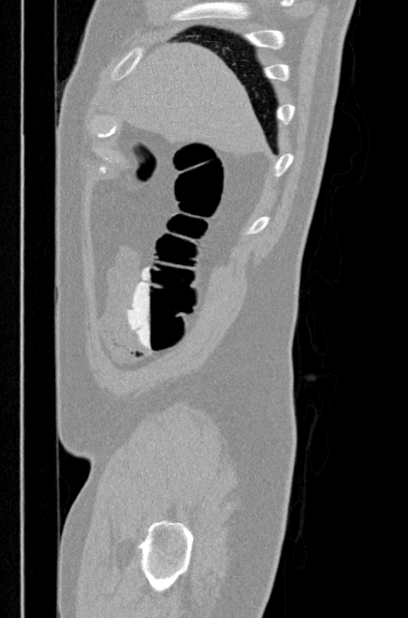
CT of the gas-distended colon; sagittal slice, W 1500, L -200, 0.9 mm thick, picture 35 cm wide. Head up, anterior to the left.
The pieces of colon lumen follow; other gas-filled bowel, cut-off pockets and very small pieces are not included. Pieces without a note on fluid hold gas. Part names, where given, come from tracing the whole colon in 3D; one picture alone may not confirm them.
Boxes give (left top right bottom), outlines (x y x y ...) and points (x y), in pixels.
Position: prone (face down), as the fluid layers on the anterior side.
The plane lies 15 cm right of the midline. The open lumen of the colon shows in 5 places.
1. Colonic loop: (127 264 195 349); 4.0 cm wide; 30% of it is fluid, tagged (410 HU), up to 23 mm deep, fluid at (127 268 153 349).
2. Colonic loop: outline (142 148 145 149 154 158 154 167 150 175 145 180 140 179 137 174 138 169 145 162 148 156 148 154 144 152); 1.2 cm wide.
3. Colonic loop: (156 235 195 265); 2.2 cm wide.
4. Colonic loop: (167 214 206 237); 1.6 cm wide.
5. Colonic loop: (173 143 222 216); 3.7 cm wide.